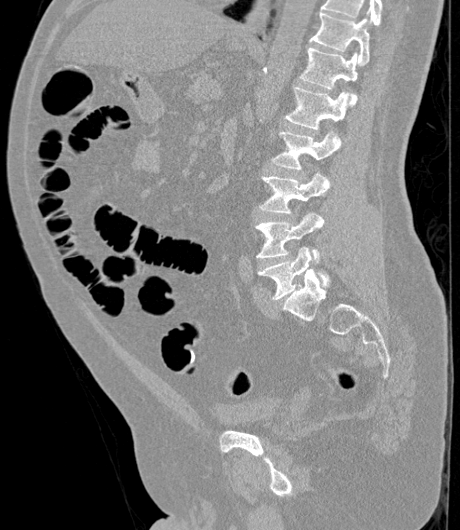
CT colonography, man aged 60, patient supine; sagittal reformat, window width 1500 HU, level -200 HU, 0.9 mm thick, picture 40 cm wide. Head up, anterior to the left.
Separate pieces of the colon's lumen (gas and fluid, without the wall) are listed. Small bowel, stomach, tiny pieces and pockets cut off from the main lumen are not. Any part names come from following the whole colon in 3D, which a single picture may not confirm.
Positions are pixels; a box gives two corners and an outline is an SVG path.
The plane lies 2 cm left of the midline. Colon lumen: 5 pieces.
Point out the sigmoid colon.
x1=138 y1=277 x2=173 y2=314, 2.1 cm wide, no fluid; outline M183 323L189 324L195 330L196 334L192 338L191 343H186L182 347L189 352L190 357L188 362L179 370H174L167 365L163 357L162 340L173 329L183 331L185 329Z, 2.0 cm wide, gas, with bright residue at its wall; x1=233 y1=373 x2=248 y2=394, 1.2 cm wide, gas only.
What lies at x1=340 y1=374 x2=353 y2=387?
Rectum, 1.0 cm wide, gas only.
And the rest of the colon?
Transverse colon, x1=42 y1=71 x2=91 y2=115, 3.1 cm wide, gas-filled, no fluid.